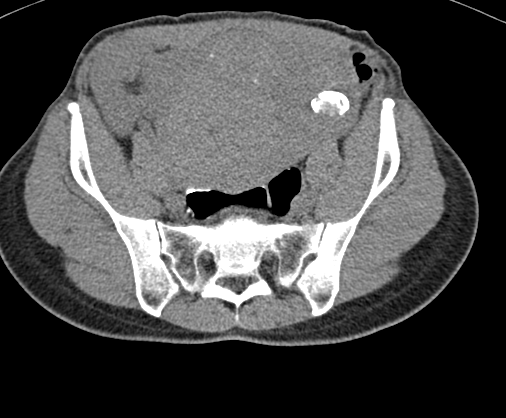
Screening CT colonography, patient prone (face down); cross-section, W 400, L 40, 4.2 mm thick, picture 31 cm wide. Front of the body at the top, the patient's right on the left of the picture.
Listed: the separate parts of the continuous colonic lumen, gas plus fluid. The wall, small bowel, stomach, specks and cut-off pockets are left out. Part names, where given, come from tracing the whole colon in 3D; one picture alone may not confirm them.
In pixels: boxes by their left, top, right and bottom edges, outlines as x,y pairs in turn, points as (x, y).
Height: about 5 cm below the top of the iliac crests. The open lumen of the colon shows in 2 places.
1. Colon, near the midline: outline (256,189,263,190,263,203,244,200,229,201,218,205,209,212,201,215,196,214,189,203,189,196,193,193,215,192,234,197); 1.3 cm wide; gas, with bright residue at its wall.
2. Colon, near the midline: outline (292,170,298,173,298,189,289,199,286,209,281,213,276,212,274,209,270,185,283,173,286,171,290,172); 1.4 cm wide; gas-filled, no fluid.